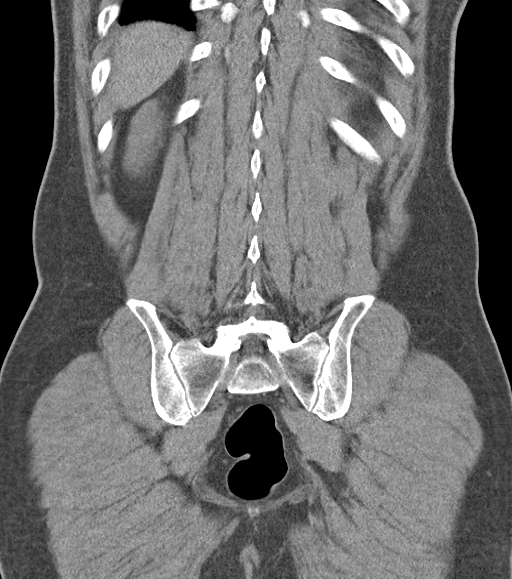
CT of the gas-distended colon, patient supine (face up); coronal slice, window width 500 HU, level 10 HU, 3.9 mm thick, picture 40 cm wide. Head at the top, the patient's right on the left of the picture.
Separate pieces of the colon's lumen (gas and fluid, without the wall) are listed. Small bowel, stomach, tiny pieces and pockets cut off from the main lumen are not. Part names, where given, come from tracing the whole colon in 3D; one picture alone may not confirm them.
Positions are pixels; a box gives two corners and an outline is an SVG path.
Colon lumen: one piece.
Rectum near the sigmoid colon, near the midline, at x1=226 y1=406 x2=285 y2=497: 3.1 cm wide, gas only.